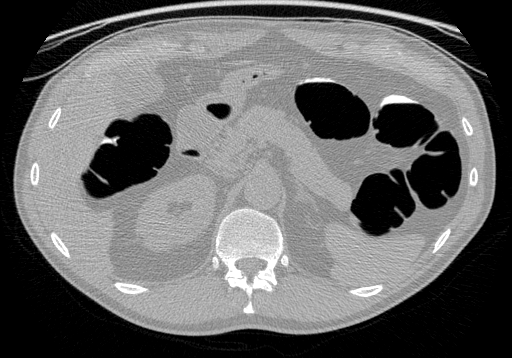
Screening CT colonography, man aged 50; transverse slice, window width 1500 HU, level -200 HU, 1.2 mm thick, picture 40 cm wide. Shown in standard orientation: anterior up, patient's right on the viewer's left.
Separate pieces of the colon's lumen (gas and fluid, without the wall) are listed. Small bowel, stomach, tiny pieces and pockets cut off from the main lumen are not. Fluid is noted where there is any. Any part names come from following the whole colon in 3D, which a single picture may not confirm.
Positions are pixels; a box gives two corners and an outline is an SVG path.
Patient prone (lying on the front): fluid settles along the anterior wall.
Level: about 16 cm above the iliac crests. 5 separate pieces of colon lumen.
1. Transverse colon running into the right colic (hepatic) flexure, on the patient's right: outline M147 114L158 116L169 128L171 141L163 144L168 147L163 164L158 168L152 166L156 172L146 180L104 196L92 195L82 176L89 171L108 185V180L90 165L102 145L116 147L121 137L106 135L107 129L115 121L132 123Z; 3.5 cm wide; gas, with bright residue at its wall.
2. Transverse colon, on the patient's left: x1=295 y1=78 x2=369 y2=139; 3.9 cm wide; about 5% fluid, tagged (440 HU), up to 6 mm deep, fluid at x1=300 y1=78 x2=334 y2=85.
3. Descending colon running into the left colic (splenic) flexure, on the patient's left: outline M393 170L402 173L414 208L406 216L394 205L393 210L402 219L401 223L397 226L391 225L387 231L378 235L369 233L351 210L353 200L363 181L370 175L384 174L398 185L391 173Z; 3.1 cm wide.
4. Transverse colon, on the patient's left: x1=373 y1=96 x2=436 y2=146; 3.6 cm wide; 10% of it is fluid, tagged (690 HU), up to 9 mm deep, fluid at x1=381 y1=96 x2=416 y2=106.
5. Left colic (splenic) flexure running into the transverse colon, on the patient's left: outline M441 132H448L455 140L460 161V178L453 195L450 196L441 189L440 193L446 199L445 202L437 207H428L411 186L407 172L411 171L413 163L420 156L435 157L445 152L425 149Z; 3.0 cm wide.